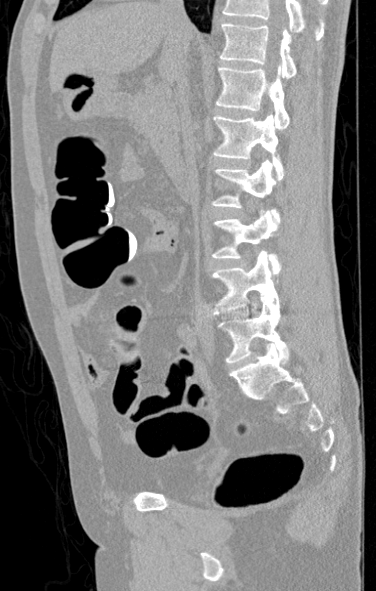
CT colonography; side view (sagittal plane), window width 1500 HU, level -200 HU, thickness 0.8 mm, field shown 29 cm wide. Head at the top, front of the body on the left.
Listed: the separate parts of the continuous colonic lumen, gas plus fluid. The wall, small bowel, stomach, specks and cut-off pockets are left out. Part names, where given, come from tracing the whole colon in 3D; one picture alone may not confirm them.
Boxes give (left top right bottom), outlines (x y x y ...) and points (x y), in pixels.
Position: supine, as the fluid layers on the back side.
The plane lies 2 cm right of the midline. The open lumen of the colon shows in 3 places.
1. Transverse colon near the hepatic flexure: outline (71 137 88 138 102 153 104 163 100 167 104 172 95 179 112 186 111 222 98 227 97 233 103 235 117 226 129 230 136 241 132 258 117 264 96 287 74 282 63 260 102 236 78 239 61 248 52 228 56 202 77 199 58 192 58 183 69 177 58 177 55 172 58 146); 3.3 cm wide; 5% of it is fluid, tagged (1220 HU), fluid at (103 182 114 224) and (125 230 136 259).
2. Sigmoid colon: (136 412 208 456); 2.8 cm wide; gas-filled, no fluid.
3. Rectum: (215 454 302 506); 3.6 cm wide; gas-filled, no fluid.